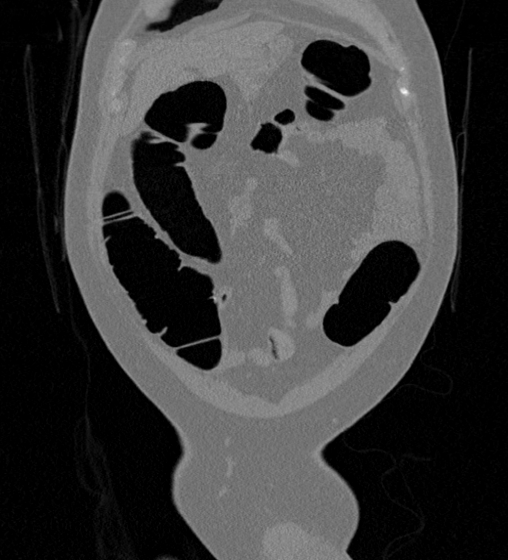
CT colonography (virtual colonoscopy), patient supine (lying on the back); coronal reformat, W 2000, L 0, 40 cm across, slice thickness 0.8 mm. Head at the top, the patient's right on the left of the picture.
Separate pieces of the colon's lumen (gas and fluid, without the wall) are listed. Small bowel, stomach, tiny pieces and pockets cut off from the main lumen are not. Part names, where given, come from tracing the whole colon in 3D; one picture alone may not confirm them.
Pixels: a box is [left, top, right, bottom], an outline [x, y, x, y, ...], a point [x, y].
8 separate pieces of colon lumen.
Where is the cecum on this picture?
On the patient's right, outline [212, 340, 219, 341, 220, 355, 213, 367, 209, 369, 201, 368, 177, 353, 179, 349], 2.0 cm wide, gas only.
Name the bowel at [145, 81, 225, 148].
Hepatic flexure, 3.2 cm wide, gas only.
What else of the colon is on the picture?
Ascending colon, on the patient's right, [103, 192, 128, 216], 1.5 cm wide, no fluid.
Ascending colon near the cecum, on the patient's right, outline [135, 217, 152, 229, 155, 240, 177, 254, 178, 271, 189, 267, 208, 276, 212, 285, 208, 298, 216, 307, 218, 334, 172, 346, 161, 337, 167, 326, 156, 332, 149, 330, 147, 319, 113, 269, 106, 246, 111, 235, 104, 238, 103, 230, 107, 224], 4.6 cm wide, gas only.
Transverse colon near the hepatic flexure, on the patient's right, outline [145, 133, 152, 137, 144, 140, 147, 143, 170, 142, 183, 156, 182, 161, 173, 164, 183, 168, 194, 199, 213, 229, 218, 260, 181, 250, 141, 198, 134, 177, 133, 153, 136, 141], 3.9 cm wide, a trace of fluid.
Splenic flexure, on the patient's left, [302, 40, 369, 94], 3.4 cm wide, gas only.
Splenic flexure running into the transverse colon, on the patient's left, outline [307, 87, 316, 88, 338, 99, 342, 103, 341, 108, 328, 108, 327, 109, 332, 115, 329, 119, 326, 120, 312, 116, 307, 110, 307, 103, 308, 101, 314, 101, 306, 93], 1.4 cm wide, no fluid.
Sigmoid colon, on the patient's left, outline [393, 241, 413, 251, 418, 263, 413, 280, 396, 301, 387, 302, 389, 310, 380, 323, 355, 343, 343, 345, 332, 340, 323, 325, 326, 313, 339, 303, 344, 288, 368, 254, 378, 245], 4.0 cm wide, filled with gas.